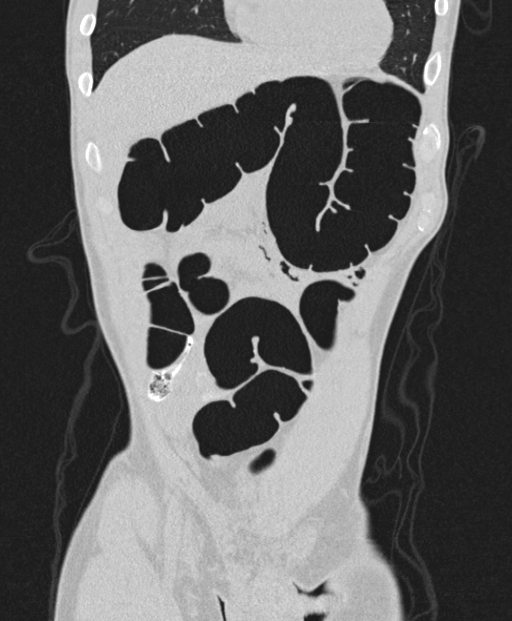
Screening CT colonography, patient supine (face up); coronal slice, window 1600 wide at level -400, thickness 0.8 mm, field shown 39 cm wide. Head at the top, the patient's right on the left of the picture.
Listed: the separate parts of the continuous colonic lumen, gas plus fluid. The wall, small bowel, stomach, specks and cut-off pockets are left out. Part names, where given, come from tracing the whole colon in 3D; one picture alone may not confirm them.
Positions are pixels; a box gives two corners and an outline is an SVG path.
10 separate pieces of colon lumen.
Transverse colon running into the right colic (hepatic) flexure, across the midline, at outline M296 77L328 84L341 128L339 163L329 180L318 182L328 195L315 216L317 232L324 213L338 211L333 202L351 209L336 197L334 186L343 171L354 170L346 166L354 149L347 144L350 125L369 119L347 117L346 92L367 80L401 87L416 98L418 123L411 124L414 136L406 139L414 165L401 164L414 172V184L411 192L402 191L409 198L403 217L387 215L396 227L384 245L371 250L365 243L367 254L357 264L321 271L311 263L294 265L281 252L268 219L267 186L295 102L284 113L282 129L273 126L279 139L267 163L245 171L235 161L237 182L221 197L201 198L202 208L189 223L168 230L165 208L151 228L134 229L123 221L118 189L126 164L136 160L129 156L134 145L156 140L169 163L162 142L166 131L191 120L202 127V113L225 105L238 113L237 100L255 95L261 84Z: 4.9 cm wide, no fluid. Ascending colon, on the patient's right, at x1=143 y1=278 x2=167 y2=289: 0.6 cm wide, no fluid. Ascending colon, on the patient's right, at x1=144 y1=264 x2=165 y2=276: 0.9 cm wide, gas-filled, no fluid. Ascending colon near the cecum, on the patient's right, at outline M172 283L175 284L177 292L190 313L193 324V330L190 333L152 323V304L148 293L168 287Z: 2.6 cm wide, no fluid. Upper cecum or lowest ascending colon, on the patient's right, at x1=148 y1=328 x2=185 y2=368: 2.4 cm wide, gas-filled; some tagged residue lies along the wall. Ascending colon, on the patient's right, at outline M196 253L206 256L209 262L207 271L197 275V279L211 277L223 282L227 289L226 303L215 312L205 313L198 309L191 301L189 292L180 286L179 265L183 258Z: 2.6 cm wide, gas-filled, no fluid. Sigmoid colon, across the midline, at outline M268 370L296 381L305 396L296 412L283 420L274 411L277 429L256 445L230 454L204 456L193 429L197 413L209 403L222 400L234 409V395Z: 3.8 cm wide, gas only. Sigmoid colon, across the midline, at x1=205 y1=297 x2=310 y2=388: 3.6 cm wide, no fluid. Sigmoid colon, near the midline, at x1=252 y1=450 x2=273 y2=470: 0.8 cm wide, gas-filled, no fluid. Sigmoid colon, on the patient's left, at outline M322 281L335 282L353 292L348 300L337 298L333 335L331 344L327 348L321 347L316 342L300 312L301 297L306 288Z: 2.9 cm wide, gas only.